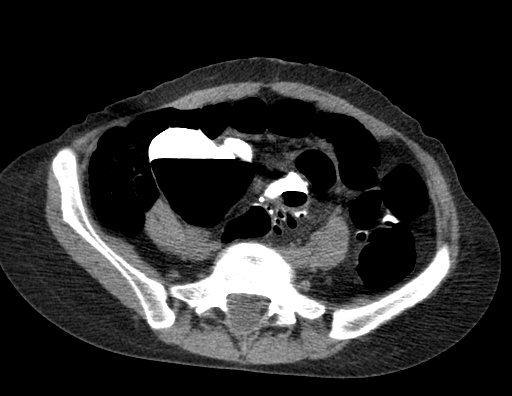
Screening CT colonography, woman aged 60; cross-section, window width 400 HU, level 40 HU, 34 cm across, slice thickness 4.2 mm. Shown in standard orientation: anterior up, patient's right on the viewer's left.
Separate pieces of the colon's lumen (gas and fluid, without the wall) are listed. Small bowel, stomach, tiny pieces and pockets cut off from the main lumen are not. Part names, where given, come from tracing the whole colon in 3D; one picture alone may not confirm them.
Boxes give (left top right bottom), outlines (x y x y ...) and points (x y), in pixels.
Patient prone (lying on the front): fluid settles along the front wall.
Height: about 3 cm below the iliac crests. Colon lumen: 6 pieces.
Colon, on the patient's right, at (150 127 254 225): 4.9 cm wide, 40% of it is fluid, tagged bright, near 1520 HU, up to 27 mm deep, fluid at (150 127 250 167). Colon, near the midline, at outline (255 207 259 208 266 215 269 224 267 229 259 234 229 235 229 240 226 240 224 237 229 235 228 225 249 213): 1.6 cm wide, gas-filled, no fluid. Colon, on the patient's left, at (283 172 305 204): 1.5 cm wide, fluid fills about 70%, tagged (1390 HU), up to 15 mm deep, fluid at (283 172 305 194). Colon, on the patient's left, at (354 193 379 224): 1.5 cm wide, no fluid. Colon, on the patient's left, at (359 224 413 286): 2.8 cm wide, no fluid. Colon, on the patient's left, at (386 168 425 216): 2.5 cm wide, gas-filled, no fluid.
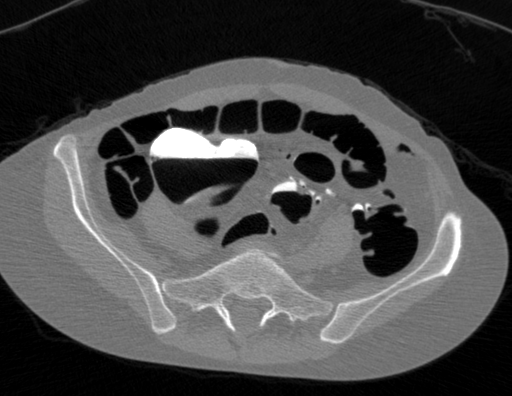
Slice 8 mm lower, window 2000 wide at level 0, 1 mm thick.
Colon lumen: 5 pieces.
Colon, on the patient's right, at (153 128 257 201): 4.1 cm wide, fluid fills about 50%, tagged (1590 HU), up to 27 mm deep, fluid at (153 128 257 168). Colon, on the patient's right, at (198 221 216 233): 0.9 cm wide, gas-filled, no fluid. Colon, near the midline, at outline (257 214 262 214 266 219 267 225 265 232 254 232 245 235 243 234 242 236 235 238 225 244 222 243 227 233 241 220 248 216): 1.2 cm wide, no fluid. Colon, near the midline, at (271 179 312 221): 2.1 cm wide, fluid fills about 40%, tagged bright, near 710 HU, up to 12 mm deep, fluid at (271 179 312 196). Colon, on the patient's left, at outline (390 205 399 208 392 215 397 218 404 217 403 226 414 230 416 247 411 258 402 267 389 274 378 275 364 261 364 257 372 257 375 250 372 247 362 248 363 240 369 238 373 232 369 230 362 233 356 228 353 213 361 212 367 221 380 208): 2.7 cm wide, gas, with bright residue at its wall.
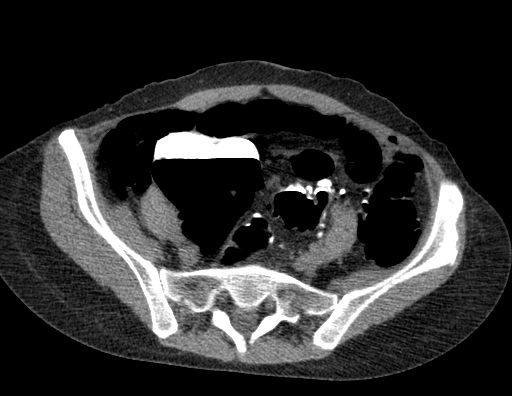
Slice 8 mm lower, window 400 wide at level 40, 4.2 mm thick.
Colon lumen: 5 pieces.
Colon, on the patient's right, at outline (182 132 189 136 180 142 198 137 217 145 225 139 245 139 257 153 260 181 227 185 222 199 234 202 247 190 250 198 217 245 208 251 184 229 185 222 197 214 180 215 200 205 179 208 152 170 159 139): 4.2 cm wide, fluid fills about 30%, tagged bright, near 1410 HU, up to 25 mm deep, fluid at (154 132 257 168). Colon, near the midline, at (236 226 264 245): 1.2 cm wide, filled with gas. Colon, on the patient's left, at (274 184 319 227): 2.2 cm wide, fluid fills about 20%, tagged bright, near 460 HU, up to 11 mm deep, fluid at (282 184 312 200). Colon, on the patient's left, at (316 179 327 205): 0.8 cm wide, 70% of it is fluid, contrast-tagged, about 640 HU, up to 9 mm deep, fluid at (316 179 327 192). Colon, on the patient's left, at outline (394 169 410 174 404 178 407 193 388 194 386 199 389 202 409 203 413 210 412 218 404 217 401 221 405 225 417 222 410 232 413 235 419 232 404 254 391 262 382 262 370 255 368 248 371 242 363 241 359 231 360 225 368 223 373 214 364 205 371 206 376 188): 2.7 cm wide, no fluid.